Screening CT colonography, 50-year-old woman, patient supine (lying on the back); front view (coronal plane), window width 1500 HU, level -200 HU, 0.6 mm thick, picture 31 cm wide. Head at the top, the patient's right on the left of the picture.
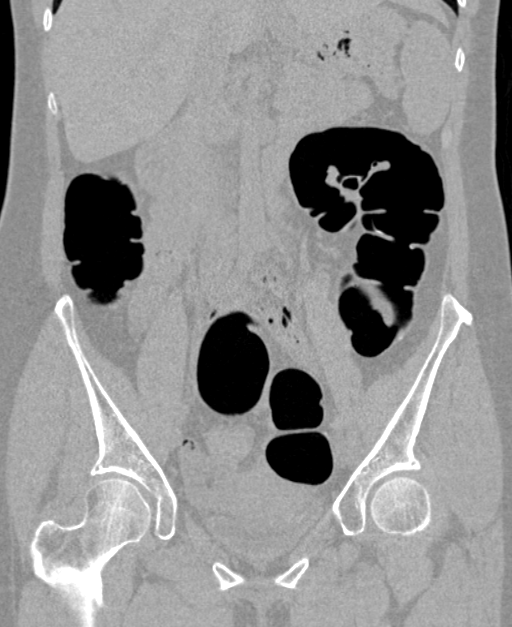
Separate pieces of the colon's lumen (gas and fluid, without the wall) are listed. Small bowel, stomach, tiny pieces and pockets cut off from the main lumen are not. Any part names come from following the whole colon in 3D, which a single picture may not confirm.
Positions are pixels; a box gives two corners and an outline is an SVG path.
6 separate pieces of colon lumen.
1. Colon, on the patient's right: x1=64 y1=175 x2=143 y2=303; 4.0 cm wide; filled with gas.
2. Colon, near the midline: x1=198 y1=313 x2=268 y2=414; 4.2 cm wide; gas only.
3. Colon, on the patient's left: x1=266 y1=433 x2=331 y2=484; 3.0 cm wide; gas-filled, no fluid.
4. Colon, on the patient's left: x1=270 y1=369 x2=322 y2=429; 3.0 cm wide; filled with gas.
5. Colon, on the patient's left: outline M333 128L401 134L430 156L441 181V208L422 210L437 216L436 225L424 243L408 244L421 250L423 266L416 283L402 287L411 292L410 316L402 324L383 283L362 277L354 266L366 233L395 240L372 221V230L364 226V215L387 210L363 209L360 193L374 173L391 167L389 160L374 159L363 179L348 174L338 180L339 169L327 166L324 183L355 209L336 231L320 225L325 210L312 215L314 209L301 205L296 195L291 155L302 138Z; 3.4 cm wide; gas-filled, no fluid.
6. Colon, on the patient's left: outline M348 288L358 289L368 301L370 308L380 315L384 325L398 326L388 346L376 355H362L353 346V331L346 325L339 309L340 297Z; 2.2 cm wide; no fluid.